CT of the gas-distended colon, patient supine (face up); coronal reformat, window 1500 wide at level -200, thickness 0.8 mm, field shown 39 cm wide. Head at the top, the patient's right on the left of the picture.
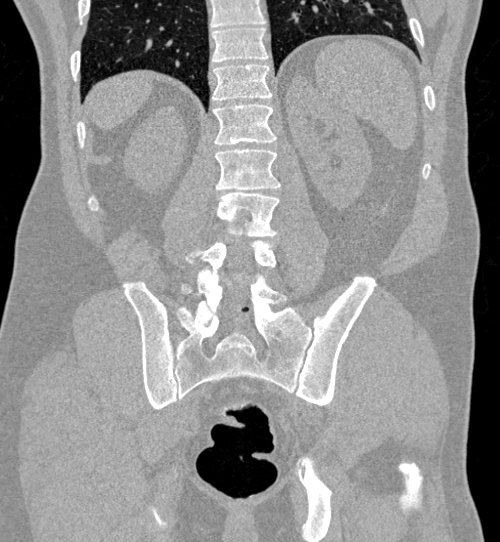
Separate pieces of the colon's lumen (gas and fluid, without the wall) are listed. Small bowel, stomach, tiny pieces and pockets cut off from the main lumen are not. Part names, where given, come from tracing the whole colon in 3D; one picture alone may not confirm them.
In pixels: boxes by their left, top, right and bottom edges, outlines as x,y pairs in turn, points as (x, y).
One piece of colon lumen.
1. Rectum, near the midline: (l=196, t=407, r=276, b=497); 3.8 cm wide; gas only.